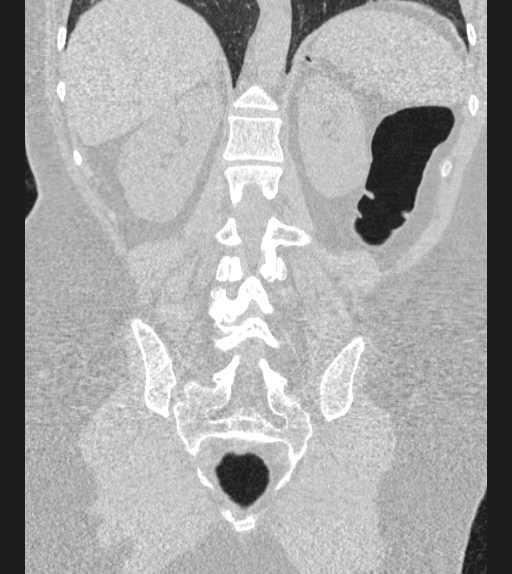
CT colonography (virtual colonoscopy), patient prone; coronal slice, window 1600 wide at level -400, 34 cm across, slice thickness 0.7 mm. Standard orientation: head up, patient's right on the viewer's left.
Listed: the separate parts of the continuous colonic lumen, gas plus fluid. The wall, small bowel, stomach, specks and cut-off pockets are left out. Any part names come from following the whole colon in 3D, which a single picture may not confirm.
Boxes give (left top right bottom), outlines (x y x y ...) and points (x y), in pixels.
Colon lumen: 2 pieces.
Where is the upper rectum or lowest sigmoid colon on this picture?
Near the midline, (217 455 267 505), 2.9 cm wide, no fluid.
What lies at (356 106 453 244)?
Descending colon running into the splenic flexure, 3.9 cm wide, filled with gas.